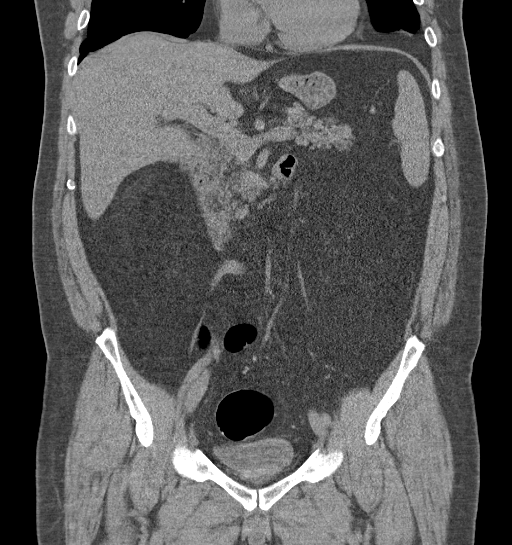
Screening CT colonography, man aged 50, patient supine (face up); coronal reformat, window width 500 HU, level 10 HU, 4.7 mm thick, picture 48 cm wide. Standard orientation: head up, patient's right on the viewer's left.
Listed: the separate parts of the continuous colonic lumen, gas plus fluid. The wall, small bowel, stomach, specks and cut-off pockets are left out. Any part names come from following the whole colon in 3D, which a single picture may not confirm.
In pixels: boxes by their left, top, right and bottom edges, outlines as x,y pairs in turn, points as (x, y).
One piece of colon lumen.
1. Sigmoid colon near the rectum, near the midline: (l=217, t=391, r=271, b=438); 3.9 cm wide; no fluid.